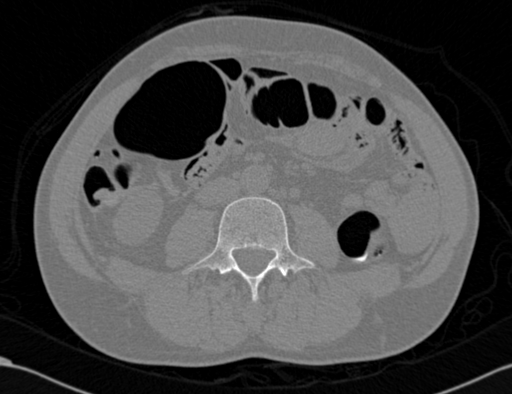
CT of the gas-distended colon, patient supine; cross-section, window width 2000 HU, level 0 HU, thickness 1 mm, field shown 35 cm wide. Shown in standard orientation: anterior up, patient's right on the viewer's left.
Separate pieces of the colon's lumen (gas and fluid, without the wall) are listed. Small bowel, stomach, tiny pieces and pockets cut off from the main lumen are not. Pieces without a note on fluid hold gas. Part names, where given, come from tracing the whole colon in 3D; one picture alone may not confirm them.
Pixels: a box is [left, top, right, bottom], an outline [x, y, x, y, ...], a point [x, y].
Level: about 1 cm above the top of the iliac crests. 5 separate pieces of colon lumen.
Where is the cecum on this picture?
On the patient's right, [116, 166, 127, 187], 0.7 cm wide.
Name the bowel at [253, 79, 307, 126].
Sigmoid colon, 2.5 cm wide.
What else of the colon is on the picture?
Ascending colon, on the patient's right, [114, 61, 225, 159], 5.7 cm wide.
Sigmoid colon, on the patient's left, [308, 84, 335, 118], 1.6 cm wide.
Descending colon near the sigmoid colon, on the patient's left, outline [364, 211, 372, 214, 377, 219, 378, 225, 368, 233, 367, 242, 362, 253, 363, 256, 365, 255, 365, 259, 356, 261, 351, 259, 341, 248, 338, 240, 338, 230, 349, 217], 2.1 cm wide, fluid fills about 5%, tagged bright, near 670 HU, up to 5 mm deep, fluid at [351, 254, 365, 261].